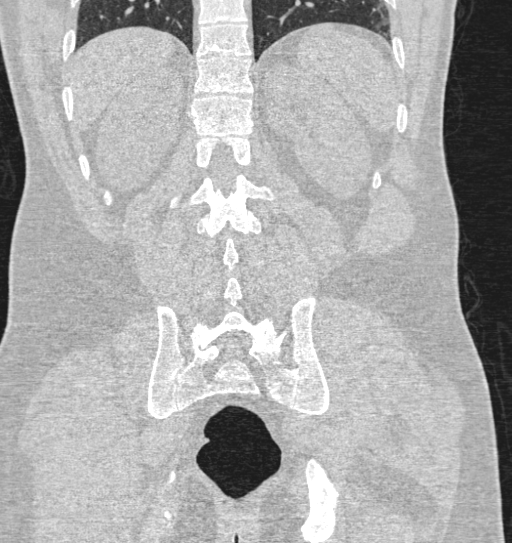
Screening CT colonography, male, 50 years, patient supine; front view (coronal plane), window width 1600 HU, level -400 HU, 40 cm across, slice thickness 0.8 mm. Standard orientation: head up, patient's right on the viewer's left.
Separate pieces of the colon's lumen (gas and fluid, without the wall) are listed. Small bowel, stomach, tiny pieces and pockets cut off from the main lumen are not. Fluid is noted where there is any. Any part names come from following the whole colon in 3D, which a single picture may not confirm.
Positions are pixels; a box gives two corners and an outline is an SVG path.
Colon lumen: one piece.
1. Rectum, near the midline: x1=197 y1=406 x2=280 y2=497; 5.3 cm wide.